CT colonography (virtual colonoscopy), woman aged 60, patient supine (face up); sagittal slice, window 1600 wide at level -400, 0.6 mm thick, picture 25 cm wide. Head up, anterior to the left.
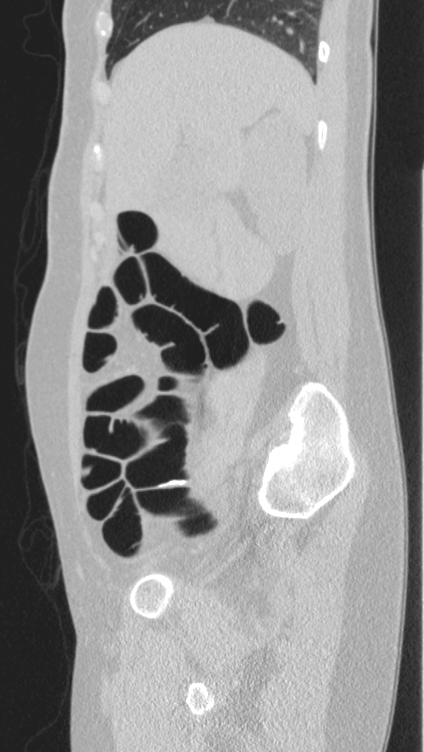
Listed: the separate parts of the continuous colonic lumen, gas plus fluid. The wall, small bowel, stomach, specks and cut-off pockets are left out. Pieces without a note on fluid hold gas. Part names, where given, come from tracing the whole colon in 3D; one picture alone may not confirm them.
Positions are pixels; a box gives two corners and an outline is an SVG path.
The plane lies 6 cm right of the midline. 5 separate pieces of colon lumen.
| Part | Place | Width | Content |
| --- | --- | --- | --- |
| ascending colon | outline M176 423L184 431L185 438L182 465L179 468L183 477L170 478L154 485L135 487L126 476L128 464L169 441L170 437L164 435V430L167 426Z | 1.9 cm | gas-filled; some tagged residue lies along the wall |
| ascending colon | x1=137 y1=488 x2=188 y2=513 | 1.3 cm | gas |
| ascending colon | outline M159 396H170L178 399L181 405V417L184 418V420H179L178 418L175 421H168L165 424L162 420H159L156 417H147L146 415L140 413L149 405L154 403Z | 1.5 cm | gas |
| ascending colon | x1=159 y1=377 x2=174 y2=389 | 0.7 cm | gas |
| ascending colon | x1=184 y1=514 x2=210 y2=533 | 0.8 cm | gas |